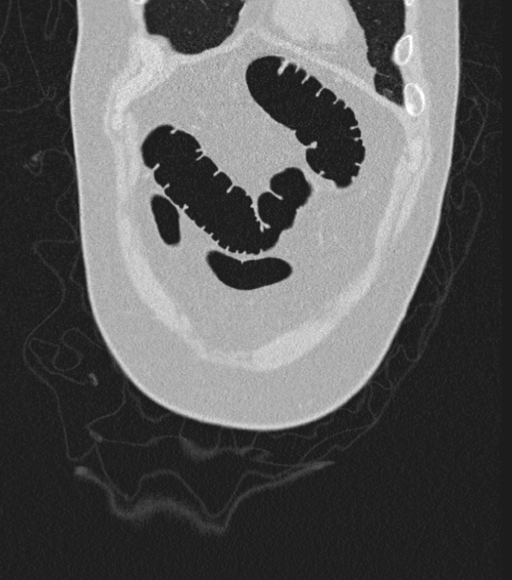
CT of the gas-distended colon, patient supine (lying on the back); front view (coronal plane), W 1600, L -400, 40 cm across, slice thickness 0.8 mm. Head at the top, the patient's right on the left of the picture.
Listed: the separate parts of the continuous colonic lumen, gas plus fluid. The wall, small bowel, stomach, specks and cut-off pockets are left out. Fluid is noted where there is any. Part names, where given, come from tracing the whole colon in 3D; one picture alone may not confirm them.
Boxes give (left top right bottom), outlines (x y x y ...) and points (x y), in pixels.
Colon lumen: 2 pieces.
1. Transverse colon near the right colic (hepatic) flexure, across the midline: outline (167 125 170 134 182 131 194 138 199 146 194 151 201 152 195 160 206 157 217 169 213 176 225 174 231 182 227 194 237 187 250 198 261 233 271 226 259 214 259 197 270 193 282 200 271 189 272 178 288 168 302 173 309 193 272 246 257 253 224 248 188 215 186 203 181 207 165 193 170 183 156 180 160 163 147 165 142 147 149 134); 3.5 cm wide.
2. Transverse colon, on the patient's left: outline (266 56 280 57 278 76 292 65 295 74 299 70 305 73 301 84 310 77 320 84 316 97 325 88 335 96 333 105 343 101 342 107 353 113 357 123 349 129 358 128 359 136 352 138 360 139 364 150 362 160 354 162 358 166 356 174 350 176 345 186 323 176 324 170 315 171 307 161 307 150 318 147 316 140 304 145 295 128 272 117 252 95 246 79 248 67); 3.5 cm wide.